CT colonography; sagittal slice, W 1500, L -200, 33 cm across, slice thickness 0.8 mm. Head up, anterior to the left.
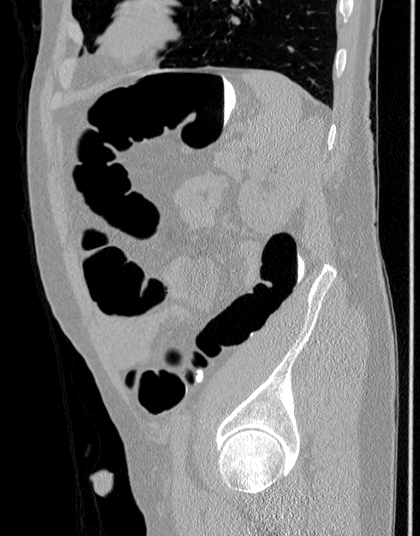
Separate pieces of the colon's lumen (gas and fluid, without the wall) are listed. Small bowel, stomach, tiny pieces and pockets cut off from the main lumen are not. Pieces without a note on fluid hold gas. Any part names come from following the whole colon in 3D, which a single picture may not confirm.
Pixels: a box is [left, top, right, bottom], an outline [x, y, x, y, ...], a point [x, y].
Patient supine (lying on the back): fluid settles along the back wall.
The plane lies 8 cm left of the midline. 7 separate pieces of colon lumen.
1. Stretch from the descending colon to the transverse colon: outline [163, 73, 224, 77, 234, 90, 235, 103, 218, 136, 204, 147, 189, 146, 182, 138, 183, 128, 196, 119, 194, 110, 175, 127, 164, 125, 160, 134, 140, 140, 128, 136, 131, 145, 124, 150, 102, 142, 114, 155, 105, 164, 119, 164, 127, 173, 130, 187, 123, 195, 139, 194, 157, 210, 154, 232, 139, 238, 95, 212, 78, 190, 73, 172, 83, 163, 78, 153, 83, 134, 88, 130, 99, 131, 88, 119, 95, 102, 109, 91]; 4.2 cm wide; about 5% fluid, contrast-tagged, about 980 HU, up to 11 mm deep, fluid at [222, 78, 235, 124].
2. Transverse colon: [82, 230, 106, 249]; 1.3 cm wide.
3. Transverse colon: outline [107, 247, 119, 249, 126, 259, 123, 261, 125, 264, 133, 262, 141, 270, 140, 298, 150, 279, 161, 283, 163, 298, 140, 314, 129, 316, 103, 312, 91, 296, 83, 262]; 3.7 cm wide.
4. Sigmoid colon: [126, 371, 134, 385]; 0.6 cm wide.
5. Sigmoid colon: [139, 370, 184, 413]; 2.8 cm wide.
6. Sigmoid colon: [193, 353, 206, 366]; 0.7 cm wide.
7. Sigmoid-descending junction: outline [281, 233, 292, 238, 295, 254, 302, 260, 300, 280, 258, 329, 239, 343, 219, 344, 219, 352, 208, 356, 196, 342, 207, 324, 239, 297, 252, 294, 256, 285, 269, 289, 273, 286, 271, 281, 261, 278, 262, 254, 268, 241]; 3.0 cm wide; under 5% fluid, contrast-tagged, about 800 HU, up to 5 mm deep, fluid at [296, 255, 302, 281].